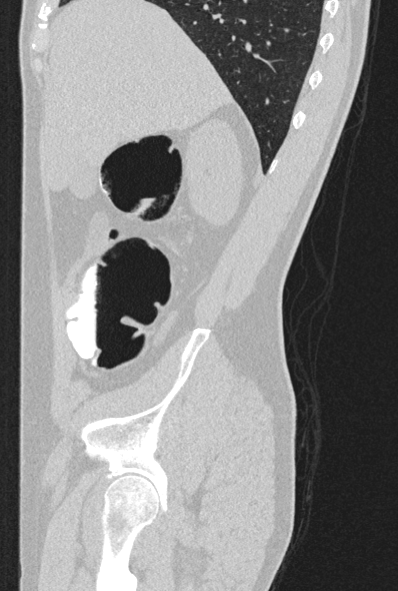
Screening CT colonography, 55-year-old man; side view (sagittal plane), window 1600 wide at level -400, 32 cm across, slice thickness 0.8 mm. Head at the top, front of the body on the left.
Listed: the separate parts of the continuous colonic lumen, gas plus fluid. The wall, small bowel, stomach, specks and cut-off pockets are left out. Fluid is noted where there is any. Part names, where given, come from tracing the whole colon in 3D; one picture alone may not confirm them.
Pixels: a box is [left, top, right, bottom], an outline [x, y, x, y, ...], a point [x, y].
Position: prone (lying on the front), as the fluid layers on the anterior side.
The plane lies 9 cm right of the midline. 2 separate pieces of colon lumen.
| Part | Place | Width | Content |
| --- | --- | --- | --- |
| stretch from the ascending colon to the cecum | outline [134, 238, 158, 250, 166, 259, 169, 293, 164, 303, 152, 303, 156, 314, 148, 323, 127, 314, 120, 317, 120, 323, 136, 328, 132, 339, 143, 335, 142, 345, 131, 358, 107, 367, 98, 363, 102, 351, 98, 346, 94, 361, 77, 354, 67, 333, 66, 313, 80, 294, 87, 271, 92, 266, 106, 267, 102, 259, 106, 253, 120, 242] | 4.9 cm | about 25% fluid, tagged (640 HU), up to 27 mm deep, fluid at [66, 266, 99, 361] |
| hepatic flexure | [99, 136, 181, 220] | 4.5 cm | almost all gas |